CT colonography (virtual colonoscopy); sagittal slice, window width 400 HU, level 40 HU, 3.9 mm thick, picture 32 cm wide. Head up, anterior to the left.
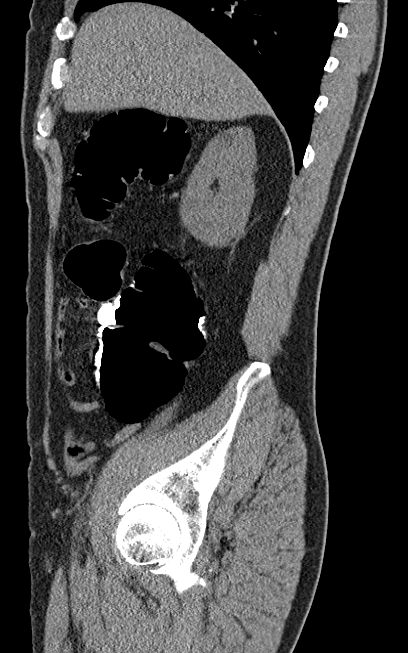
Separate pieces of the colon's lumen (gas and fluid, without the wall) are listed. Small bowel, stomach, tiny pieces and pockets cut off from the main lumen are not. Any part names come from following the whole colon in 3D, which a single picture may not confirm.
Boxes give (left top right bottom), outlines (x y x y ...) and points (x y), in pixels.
Patient prone: fluid settles along the front wall.
The plane lies 8 cm right of the midline. 3 separate pieces of colon lumen.
Transverse colon at (65 242 124 299): 3.5 cm wide, gas only. Transverse colon running into the hepatic flexure at outline (125 111 146 111 162 117 163 134 172 119 181 121 188 146 179 167 168 171 162 182 144 177 143 166 136 168 130 180 120 175 123 197 115 201 99 196 100 201 111 205 104 207 100 216 91 217 77 192 76 181 84 176 76 167 78 146 90 143 91 131 102 119 111 115 118 118): 4.5 cm wide, gas only. Cecum near the ascending colon at outline (161 252 184 272 194 298 200 303 202 314 196 318 196 327 202 346 196 355 180 358 173 356 159 340 148 340 150 349 181 365 182 383 175 394 142 419 122 421 111 414 96 379 98 330 103 326 98 311 104 304 113 304 126 290 146 294 145 289 138 287 136 275 141 268 161 272 144 262 148 256): 5.3 cm wide, 5% of it is fluid, tagged bright, near 1300 HU, fluid at outline (118 296 121 296 120 301 122 303 115 311 115 318 117 321 114 323 107 323 103 331 102 339 104 352 101 359 102 363 100 366 99 386 96 379 97 366 95 358 100 345 98 330 103 326 103 324 98 319 98 311 104 304 113 304).